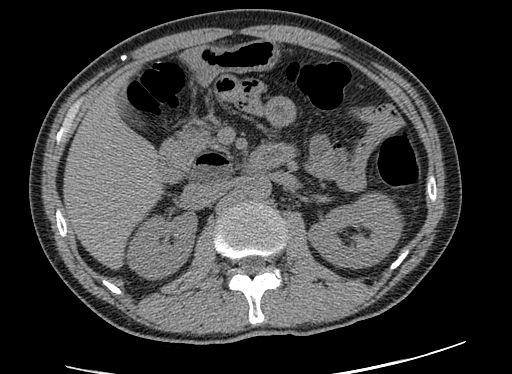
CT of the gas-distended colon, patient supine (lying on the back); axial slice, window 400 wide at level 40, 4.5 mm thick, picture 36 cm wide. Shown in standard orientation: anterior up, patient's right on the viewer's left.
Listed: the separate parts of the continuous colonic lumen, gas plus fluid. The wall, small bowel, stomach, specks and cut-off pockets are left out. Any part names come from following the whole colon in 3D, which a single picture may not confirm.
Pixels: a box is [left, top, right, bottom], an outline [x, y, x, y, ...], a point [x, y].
The slice lies about 10 cm above the iliac crests. Colon lumen: 4 pieces.
1. Hepatic flexure, on the patient's right: outline [135, 84, 139, 85, 152, 99, 155, 103, 154, 107, 159, 110, 157, 113, 154, 112, 151, 107, 140, 107, 135, 104, 130, 95, 130, 89]; 1.1 cm wide; no fluid.
2. Hepatic flexure, on the patient's right: outline [159, 64, 173, 66, 181, 73, 183, 79, 181, 85, 177, 89, 171, 88, 172, 97, 176, 102, 174, 106, 171, 105, 171, 98, 168, 97, 160, 100, 143, 83, 144, 76, 149, 71, 154, 71, 160, 76, 165, 77, 161, 67, 154, 67]; 1.4 cm wide; gas only.
3. Transverse colon, on the patient's left: [310, 63, 349, 108]; 2.1 cm wide; gas only.
4. Descending colon near the left colic (splenic) flexure, on the patient's left: [379, 137, 413, 183]; 2.3 cm wide; no fluid.